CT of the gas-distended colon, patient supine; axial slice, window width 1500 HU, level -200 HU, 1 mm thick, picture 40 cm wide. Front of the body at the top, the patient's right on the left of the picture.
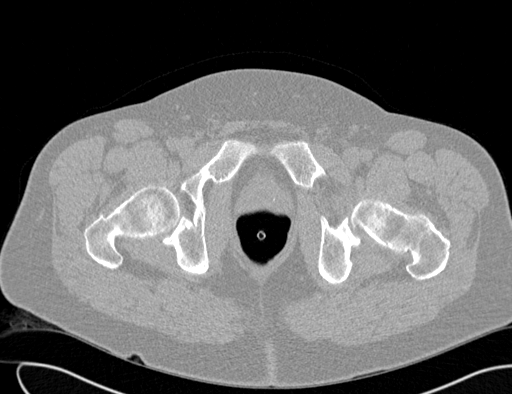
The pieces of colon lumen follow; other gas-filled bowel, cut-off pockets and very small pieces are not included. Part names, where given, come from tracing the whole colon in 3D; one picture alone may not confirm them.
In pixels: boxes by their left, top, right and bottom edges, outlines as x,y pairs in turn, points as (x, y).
Level: about 16 cm below the iliac crests. Colon lumen: one piece.
Rectum, near the midline, at (l=237, t=212, r=289, b=262): 3.5 cm wide, filled with gas.